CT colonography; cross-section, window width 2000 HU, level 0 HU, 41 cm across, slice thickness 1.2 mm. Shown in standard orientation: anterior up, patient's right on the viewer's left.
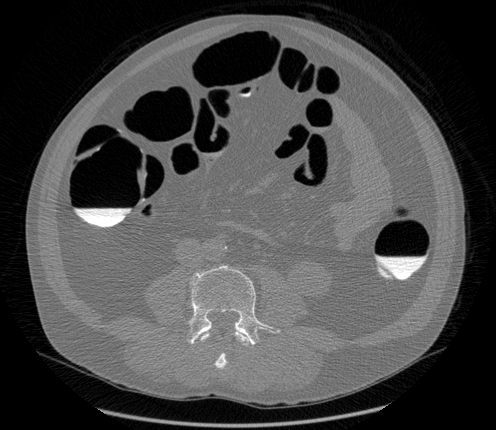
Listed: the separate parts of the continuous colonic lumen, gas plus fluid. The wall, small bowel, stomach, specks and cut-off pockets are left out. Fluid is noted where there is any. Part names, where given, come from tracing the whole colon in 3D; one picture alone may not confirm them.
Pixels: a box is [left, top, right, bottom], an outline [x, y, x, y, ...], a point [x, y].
Patient supine (face up): fluid settles along the back wall.
The slice lies about 4 cm above the iliac crests. Colon lumen: 5 pieces.
Cecum-ascending junction, on the patient's right, at [70, 125, 141, 226]: 5.5 cm wide, about 15% fluid, tagged bright, near 1030 HU, up to 17 mm deep, fluid at [75, 206, 130, 226]. Sigmoid colon, on the patient's right, at [125, 87, 193, 140]: 4.1 cm wide. Cecum-ascending junction, on the patient's right, at outline [148, 155, 155, 158, 160, 163, 163, 170, 163, 177, 160, 185, 150, 195, 146, 197, 144, 196, 146, 188, 146, 179, 148, 175, 146, 168]: 1.3 cm wide. Transverse colon, near the midline, at [193, 31, 279, 86]: 3.8 cm wide. Descending colon, on the patient's left, at [375, 221, 428, 279]: 4.0 cm wide, fluid fills about 40%, tagged bright, near 870 HU, up to 22 mm deep, fluid at [376, 253, 425, 279].